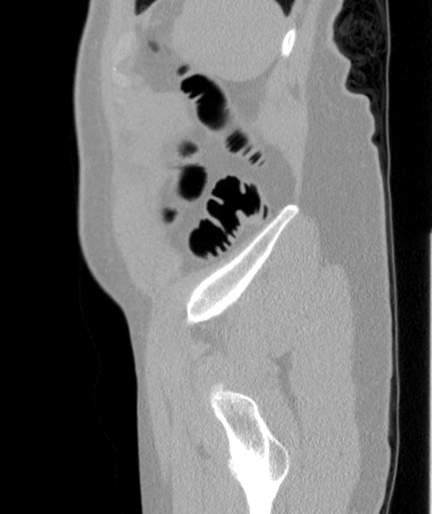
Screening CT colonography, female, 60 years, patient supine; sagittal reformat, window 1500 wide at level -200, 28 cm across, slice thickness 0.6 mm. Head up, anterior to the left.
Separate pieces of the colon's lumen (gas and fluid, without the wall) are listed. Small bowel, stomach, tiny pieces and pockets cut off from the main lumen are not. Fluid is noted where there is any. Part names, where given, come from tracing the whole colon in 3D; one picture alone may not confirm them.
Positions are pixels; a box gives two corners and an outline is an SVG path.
The plane lies 11 cm left of the midline. 5 separate pieces of colon lumen.
Sigmoid colon at x1=181 y1=167 x2=204 y2=196: 1.4 cm wide. Descending colon near the left colic (splenic) flexure at outline M195 75L202 76L211 82L222 97L220 118L217 119L215 124L210 123L209 121L207 123L200 118V102L198 101L202 98L204 92L202 91L194 96H190L192 94L191 90L185 91L182 89V82Z: 1.4 cm wide. Junction of the sigmoid and descending colon at outline M206 220L219 228L225 236L228 244L226 241H222L221 244L224 248L223 250L219 245H215V254L207 250L205 254L201 255L192 249L190 240L192 233L199 229L201 221Z: 1.5 cm wide. Descending colon near the sigmoid colon at outline M227 177L236 178L238 190L242 195L245 194L247 186L254 188L258 198V207L250 214H246L242 209L234 211L238 224L234 229L232 228L231 232L226 231L221 221L212 215L208 209L210 200L221 206L224 204V200L214 195L213 190L218 182L225 180Z: 1.3 cm wide. Descending colon at x1=230 y1=135 x2=242 y2=149: 0.7 cm wide.